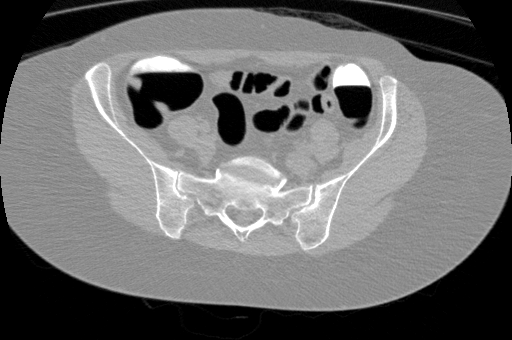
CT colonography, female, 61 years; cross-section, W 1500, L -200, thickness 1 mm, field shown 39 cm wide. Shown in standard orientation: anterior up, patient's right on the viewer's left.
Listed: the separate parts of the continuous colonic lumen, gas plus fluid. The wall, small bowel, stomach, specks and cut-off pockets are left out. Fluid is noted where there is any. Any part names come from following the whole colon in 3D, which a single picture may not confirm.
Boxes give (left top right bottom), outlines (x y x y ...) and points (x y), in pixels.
Position: prone, as the fluid layers on the anterior side.
The slice lies about 5 cm below the top of the iliac crests. The open lumen of the colon shows in 3 places.
1. Cecum, on the patient's right: outline (152 57 166 57 190 66 196 70 202 86 198 96 182 108 171 109 164 101 153 99 151 102 161 117 160 122 154 127 146 127 137 123 128 91 130 88 137 93 143 84 140 74 132 72 134 65); 3.4 cm wide; about 25% fluid, tagged (640 HU), up to 14 mm deep, fluid at (132 57 196 74).
2. Sigmoid colon, near the midline: (213 94 244 144); 2.0 cm wide.
3. Sigmoid-descending junction, on the patient's left: (334 63 370 125); 2.7 cm wide; 40% of it is fluid, tagged (1190 HU), up to 19 mm deep, fluid at (334 63 370 87).